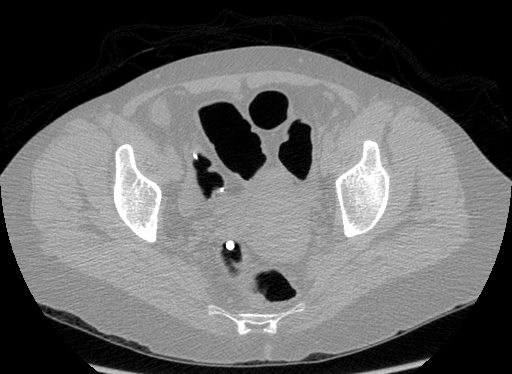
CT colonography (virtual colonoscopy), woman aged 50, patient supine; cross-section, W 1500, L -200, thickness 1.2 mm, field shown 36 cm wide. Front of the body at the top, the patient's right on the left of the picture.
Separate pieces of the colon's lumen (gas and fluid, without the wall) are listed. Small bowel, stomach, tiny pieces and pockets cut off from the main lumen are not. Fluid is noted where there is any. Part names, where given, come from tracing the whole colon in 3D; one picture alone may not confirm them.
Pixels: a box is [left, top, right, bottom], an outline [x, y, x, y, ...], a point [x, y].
Level: about 11 cm below the iliac crests. 5 separate pieces of colon lumen.
| Part | Side | Place | Width |
| --- | --- | --- | --- |
| sigmoid colon | on the patient's right | outline [198, 156, 203, 157, 209, 161, 210, 164, 205, 167, 206, 168, 204, 172, 216, 173, 221, 180, 220, 186, 216, 184, 211, 187, 212, 189, 210, 190, 209, 195, 204, 193, 204, 188, 199, 184, 200, 181, 198, 179, 198, 169, 195, 166, 195, 163, 199, 161] | 1.1 cm |
| sigmoid colon | near the midline | outline [217, 103, 232, 105, 260, 142, 260, 152, 265, 158, 247, 179, 224, 163, 201, 122, 200, 110] | 2.9 cm |
| sigmoid colon | near the midline | [249, 91, 287, 128] | 2.4 cm |
| rectum near the sigmoid colon | near the midline | outline [273, 272, 278, 273, 285, 279, 290, 288, 294, 290, 294, 295, 288, 298, 277, 300, 270, 300, 266, 296, 268, 293, 268, 286, 260, 286, 259, 285, 261, 282, 259, 281, 265, 279, 258, 277, 261, 274, 265, 275] | 1.5 cm |
| sigmoid colon | on the patient's left | [279, 121, 311, 178] | 2.1 cm |